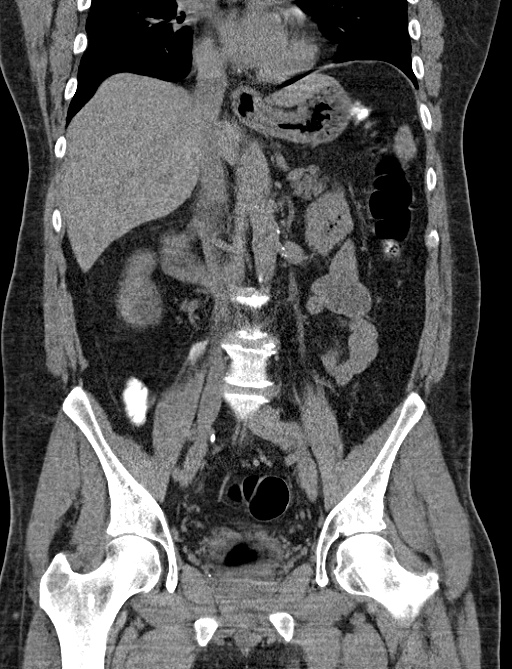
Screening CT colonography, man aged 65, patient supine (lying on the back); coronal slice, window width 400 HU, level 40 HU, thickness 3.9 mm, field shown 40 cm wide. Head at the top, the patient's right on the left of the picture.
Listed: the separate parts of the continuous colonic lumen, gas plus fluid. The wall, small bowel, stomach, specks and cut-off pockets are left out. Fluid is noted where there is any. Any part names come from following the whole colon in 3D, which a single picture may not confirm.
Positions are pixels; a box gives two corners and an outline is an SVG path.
3 separate pieces of colon lumen.
1. Sigmoid colon, near the midline: x1=244 y1=478 x2=255 y2=496; 0.7 cm wide.
2. Sigmoid colon, near the midline: x1=253 y1=478 x2=287 y2=517; 2.2 cm wide.
3. Descending colon, on the patient's left: x1=371 y1=172 x2=407 y2=237; 2.1 cm wide.